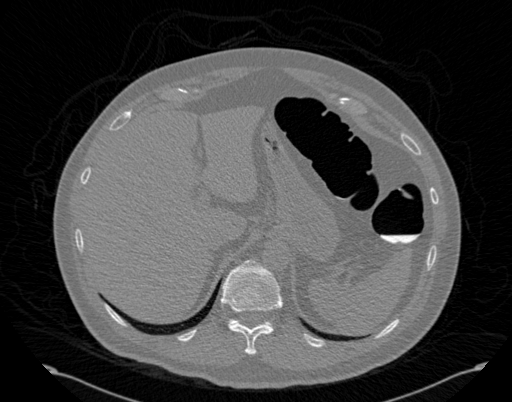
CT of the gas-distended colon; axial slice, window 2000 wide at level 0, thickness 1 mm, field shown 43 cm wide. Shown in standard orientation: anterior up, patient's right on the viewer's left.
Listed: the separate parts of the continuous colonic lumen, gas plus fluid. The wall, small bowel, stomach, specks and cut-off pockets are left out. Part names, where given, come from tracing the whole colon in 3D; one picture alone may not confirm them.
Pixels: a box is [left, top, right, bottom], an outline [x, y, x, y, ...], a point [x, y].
Patient supine (lying on the back): fluid settles along the back wall.
Level: about 20 cm above the top of the iliac crests. The open lumen of the colon shows in 2 places.
Splenic flexure running into the transverse colon, on the patient's left, at outline [284, 98, 320, 102, 325, 107, 320, 113, 322, 117, 332, 112, 347, 125, 352, 133, 348, 142, 357, 137, 366, 145, 371, 167, 365, 173, 372, 175, 377, 185, 377, 195, 369, 207, 357, 209, 352, 205, 357, 190, 345, 197, 334, 194, 313, 167, 313, 161, 289, 139, 275, 118, 276, 106]: 4.0 cm wide, filled with gas. Descending colon running into the splenic flexure, on the patient's left, at [372, 184, 423, 242]: 3.8 cm wide, about 15% fluid, tagged (890 HU), up to 8 mm deep, fluid at [380, 233, 418, 242].